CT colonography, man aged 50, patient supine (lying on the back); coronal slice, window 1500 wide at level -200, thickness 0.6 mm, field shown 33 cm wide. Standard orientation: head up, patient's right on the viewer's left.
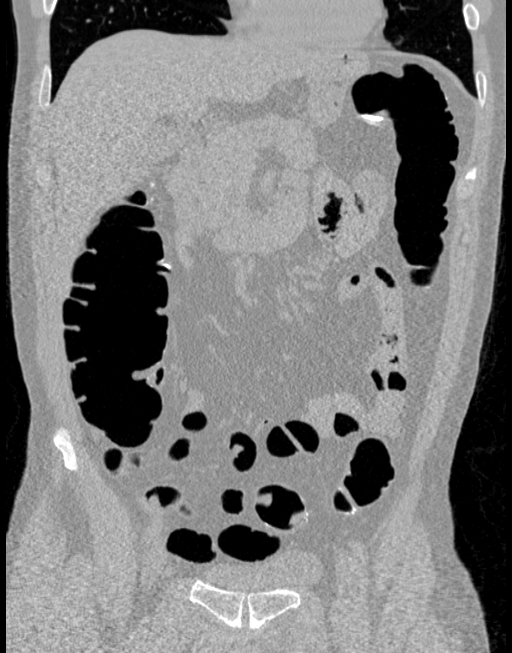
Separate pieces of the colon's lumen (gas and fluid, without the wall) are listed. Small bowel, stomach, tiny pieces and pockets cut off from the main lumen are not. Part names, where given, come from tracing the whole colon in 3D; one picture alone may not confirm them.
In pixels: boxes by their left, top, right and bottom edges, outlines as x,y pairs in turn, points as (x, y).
7 separate pieces of colon lumen.
1. Stretch from the ascending colon to the cecum, on the patient's right: (l=63, t=206, r=167, b=446); 5.1 cm wide; gas-filled; some tagged residue lies along the wall.
2. Ascending colon near the hepatic flexure, on the patient's right: (l=130, t=191, r=145, b=204); 0.8 cm wide; gas-filled, no fluid.
3. Sigmoid colon, near the midline: outline (269,486,277,486,284,488,286,491,294,492,303,506,300,510,293,511,290,514,287,522,288,527,278,527,264,521,256,510,258,504,266,508,271,505,273,493,271,491,260,492,262,488); 1.5 cm wide; no fluid.
4. Sigmoid colon, on the patient's left: (l=335, t=493, r=356, b=511); 0.9 cm wide; almost all gas.
5. Sigmoid colon, on the patient's left: outline (372,438,382,443,386,449,393,473,386,485,379,488,377,497,359,505,344,482,346,477,352,476,351,461,359,444); 2.5 cm wide; filled with gas.
6. Descending colon running into the splenic flexure, on the patient's left: outline (406,65,421,67,437,81,446,104,443,110,452,117,447,123,453,126,457,139,455,159,448,161,454,175,441,205,446,211,442,217,446,225,438,235,441,250,433,266,411,264,398,239,394,217,402,156,397,149,394,119,386,108,360,113,352,94,361,77,383,72,400,79); 3.6 cm wide; gas, with bright residue at its wall.
7. Descending colon, on the patient's left: (l=412, t=268, r=432, b=284); 0.9 cm wide; gas only.